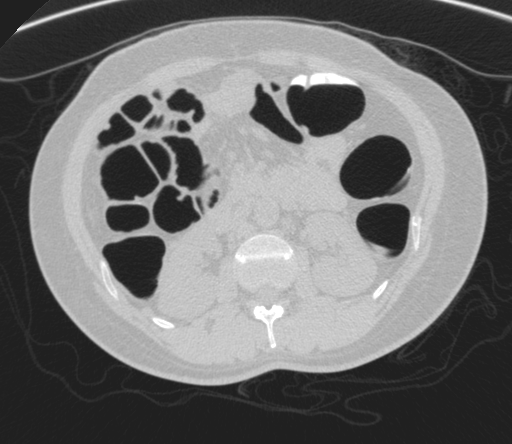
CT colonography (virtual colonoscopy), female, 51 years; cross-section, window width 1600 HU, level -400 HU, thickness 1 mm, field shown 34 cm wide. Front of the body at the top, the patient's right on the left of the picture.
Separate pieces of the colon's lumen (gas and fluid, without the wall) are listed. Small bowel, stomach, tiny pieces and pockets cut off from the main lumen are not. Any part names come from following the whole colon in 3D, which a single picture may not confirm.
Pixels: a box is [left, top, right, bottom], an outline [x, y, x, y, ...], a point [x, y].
Position: prone (lying on the front), as the fluid layers on the front side.
Level: about 9 cm above the top of the iliac crests. Colon lumen: 7 pieces.
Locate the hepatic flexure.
On the patient's right, [107, 205, 148, 230], 1.7 cm wide, gas only.
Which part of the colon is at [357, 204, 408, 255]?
Descending colon, 2.8 cm wide, gas only.
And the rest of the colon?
Transverse colon near the hepatic flexure, on the patient's right, [102, 146, 157, 199], 3.1 cm wide, no fluid.
Ascending colon near the hepatic flexure, on the patient's right, [103, 237, 164, 296], 3.2 cm wide, no fluid.
Transverse colon near the hepatic flexure, on the patient's right, outline [144, 143, 157, 144, 165, 151, 168, 157, 169, 164, 166, 176, 164, 178, 161, 177, 158, 170, 146, 153, 142, 145], 1.1 cm wide, gas-filled, no fluid.
Transverse colon, on the patient's left, [287, 73, 363, 135], 4.0 cm wide, about 20% fluid, contrast-tagged, about 540 HU, up to 11 mm deep, fluid at [292, 73, 357, 89].
Transverse colon, on the patient's left, [340, 136, 410, 198], 3.5 cm wide, no fluid.
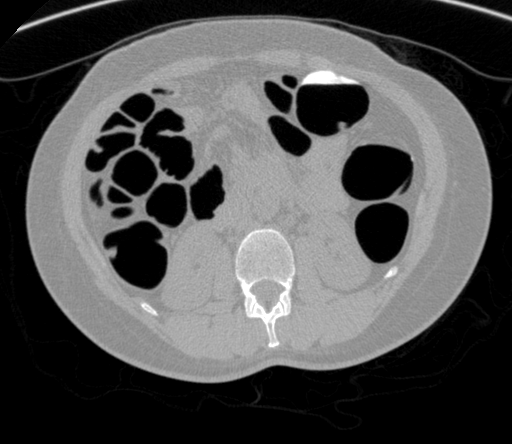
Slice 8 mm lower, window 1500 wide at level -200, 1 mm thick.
7 separate pieces of colon lumen.
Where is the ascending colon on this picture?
On the patient's right, [104, 222, 166, 287], 3.2 cm wide, filled with gas.
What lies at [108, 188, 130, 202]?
Transverse colon near the hepatic flexure, 0.8 cm wide, filled with gas.
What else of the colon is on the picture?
Transverse colon near the hepatic flexure, on the patient's right, [113, 151, 156, 194], 2.5 cm wide, no fluid.
Hepatic flexure, on the patient's right, [113, 208, 130, 216], 0.6 cm wide, no fluid.
Transverse colon, on the patient's left, [297, 70, 367, 134], 3.5 cm wide, about 20% fluid, contrast-tagged, about 610 HU, up to 11 mm deep, fluid at [302, 70, 359, 86].
Transverse colon, on the patient's left, [342, 145, 411, 199], 3.6 cm wide, gas-filled, no fluid.
Descending colon, on the patient's left, [356, 203, 407, 262], 3.3 cm wide, filled with gas.
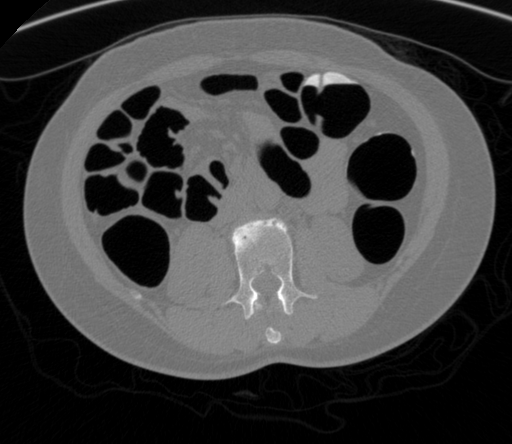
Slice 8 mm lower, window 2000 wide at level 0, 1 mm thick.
5 separate pieces of colon lumen.
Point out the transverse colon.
On the patient's right, [128, 162, 144, 179], 1.0 cm wide, no fluid; on the patient's left, [302, 72, 368, 137], 3.2 cm wide, fluid fills about 20%, contrast-tagged, about 540 HU, up to 11 mm deep, fluid at [305, 72, 357, 88]; on the patient's left, [348, 134, 415, 199], 4.1 cm wide, no fluid.
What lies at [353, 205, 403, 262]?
Descending colon, 3.2 cm wide, no fluid.
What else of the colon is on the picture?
Ascending colon, on the patient's right, [103, 216, 168, 286], 3.8 cm wide, gas only.